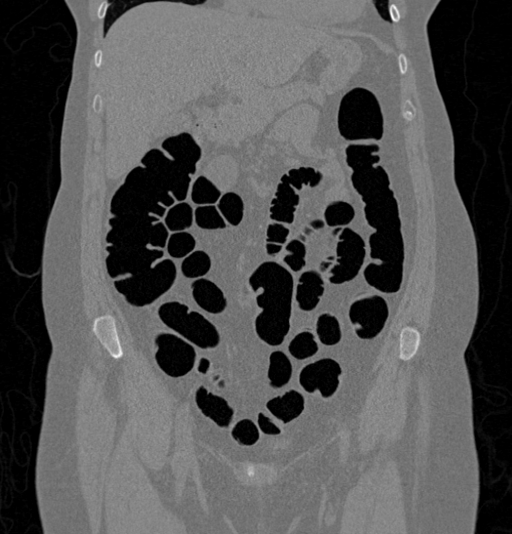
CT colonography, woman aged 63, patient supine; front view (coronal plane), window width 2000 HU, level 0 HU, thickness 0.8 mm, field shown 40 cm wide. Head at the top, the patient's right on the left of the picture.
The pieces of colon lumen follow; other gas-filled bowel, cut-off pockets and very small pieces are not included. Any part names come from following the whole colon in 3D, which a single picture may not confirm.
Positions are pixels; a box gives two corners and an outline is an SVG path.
The open lumen of the colon shows in 7 places.
1. Ascending colon near the cecum, on the patient's right: outline M182 133L199 148V157L187 173L185 197L168 190L173 202H156L162 214L147 212L157 219L152 225H163L164 245L144 246L162 252L149 267L168 259L174 278L151 301L136 304L115 285L133 275L108 272L107 247L113 243L107 236L116 216L111 202L128 174L146 167L142 159L151 150L173 161L162 145Z; 3.1 cm wide; gas-filled, no fluid.
2. Cecum, on the patient's right: x1=156 y1=334 x2=194 y2=376; 2.7 cm wide; filled with gas.
3. Sigmoid colon, near the midline: x1=250 y1=262 x2=292 y2=344; 2.4 cm wide; no fluid.
4. Sigmoid colon, on the patient's left: x1=300 y1=359 x2=340 y2=396; 2.2 cm wide; gas-filled, no fluid.
5. Splenic flexure, on the patient's left: x1=338 y1=88 x2=382 y2=138; 3.2 cm wide; no fluid.
6. Transverse colon, on the patient's left: outline M350 146L377 147L370 152L371 156L378 157L371 166L375 169L380 166L384 171L387 187L396 203L403 257L401 278L395 291H383L365 277L369 264L380 265L384 261L371 256L370 237L377 229L369 223L365 211L367 204L354 187V170L347 161Z; 2.5 cm wide; gas-filled, no fluid.
7. Junction of the sigmoid and descending colon, on the patient's left: x1=350 y1=296 x2=387 y2=337; 2.3 cm wide; gas only.